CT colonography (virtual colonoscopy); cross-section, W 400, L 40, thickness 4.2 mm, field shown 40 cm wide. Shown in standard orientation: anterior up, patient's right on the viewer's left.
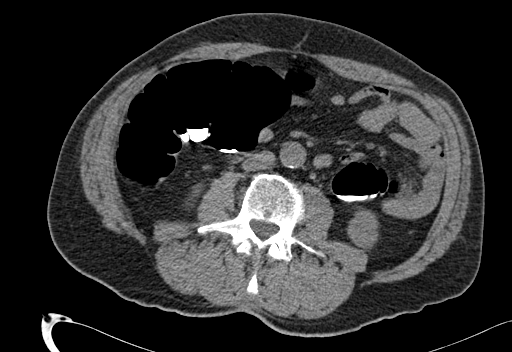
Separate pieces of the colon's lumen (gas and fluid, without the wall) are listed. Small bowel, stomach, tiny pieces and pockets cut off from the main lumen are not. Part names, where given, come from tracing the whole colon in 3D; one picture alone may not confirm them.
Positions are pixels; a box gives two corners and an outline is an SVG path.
Position: supine, as the fluid layers on the back side.
Level: about 3 cm above the top of the iliac crests. The open lumen of the colon shows in 2 places.
Stretch from the ascending colon to the cecum, on the patient's right, at outline M207 61L227 62L231 77L236 63L270 71L287 93L284 108L258 129L255 142L246 149L213 145L210 137L214 123L209 120L206 136L200 140H183L174 127L170 130L180 145L175 151L164 152L173 159L166 174L145 181L124 172L118 152L123 128L133 123L129 116L132 103L146 93V87L157 76L167 82L170 70Z: 4.7 cm wide, a little fluid, tagged bright, near 2440 HU, up to 12 mm deep, fluid at x1=181 y1=126 x2=207 y2=140. Descending colon, on the patient's left, at x1=333 y1=164 x2=386 y2=200: 2.5 cm wide, 15% of it is fluid, tagged (540 HU), up to 6 mm deep, fluid at x1=338 y1=193 x2=375 y2=200.